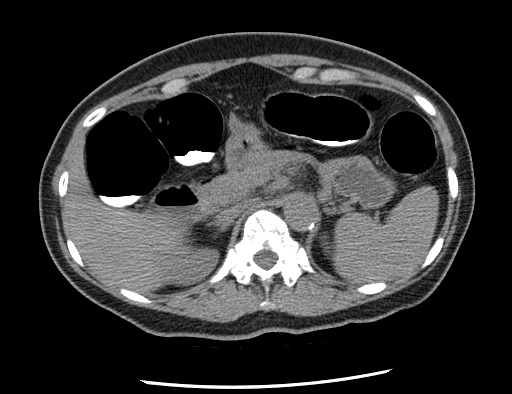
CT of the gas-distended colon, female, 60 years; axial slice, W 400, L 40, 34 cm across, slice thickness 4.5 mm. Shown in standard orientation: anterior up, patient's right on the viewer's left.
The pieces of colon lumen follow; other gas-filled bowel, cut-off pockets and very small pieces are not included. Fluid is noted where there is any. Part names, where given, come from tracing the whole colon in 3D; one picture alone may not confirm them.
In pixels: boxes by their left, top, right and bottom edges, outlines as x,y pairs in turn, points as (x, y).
Position: supine, as the fluid layers on the posterior side.
The slice lies about 16 cm above the top of the iliac crests. 4 separate pieces of colon lumen.
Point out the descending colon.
On the patient's left, (l=382, t=113, r=432, b=170), 3.4 cm wide.
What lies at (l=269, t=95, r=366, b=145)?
Splenic flexure running into the transverse colon, 3.2 cm wide, about 5% fluid, tagged bright, near 820 HU, up to 5 mm deep, fluid at (l=318, t=139, r=355, b=145).
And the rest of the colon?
Ascending colon near the hepatic flexure, on the patient's right, (l=88, t=112, r=167, b=205), 4.2 cm wide, about 5% fluid, tagged (980 HU), up to 9 mm deep, fluid at (l=100, t=193, r=142, b=205).
Hepatic flexure, on the patient's right, outline (186,94,195,94,209,101,221,121,220,136,210,158,191,164,183,164,176,158,176,154,152,129,147,119,150,117,153,120,160,133,163,126,168,131,171,117,162,106), 3.4 cm wide, 10% of it is fluid, tagged (1400 HU), up to 10 mm deep, fluid at (l=176, t=150, r=213, b=164).
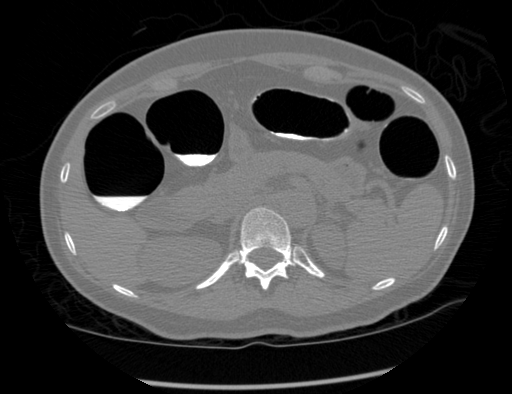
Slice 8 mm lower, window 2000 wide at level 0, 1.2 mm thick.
4 separate pieces of colon lumen.
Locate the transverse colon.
On the patient's right, (l=146, t=90, r=223, b=165), 4.0 cm wide, fluid fills about 10%, tagged bright, near 1450 HU, up to 9 mm deep, fluid at (l=176, t=153, r=216, b=165); near the midline, (l=253, t=89, r=347, b=140), 3.1 cm wide, 5% of it is fluid, contrast-tagged, about 1240 HU, up to 6 mm deep, fluid at (l=273, t=132, r=309, b=140).
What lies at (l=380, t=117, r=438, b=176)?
Descending colon near the splenic flexure, 3.7 cm wide.
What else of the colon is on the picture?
Ascending colon near the hepatic flexure, on the patient's right, (l=84, t=113, r=163, b=211), 5.0 cm wide, 10% of it is fluid, tagged (1020 HU), up to 12 mm deep, fluid at (l=94, t=194, r=147, b=211).
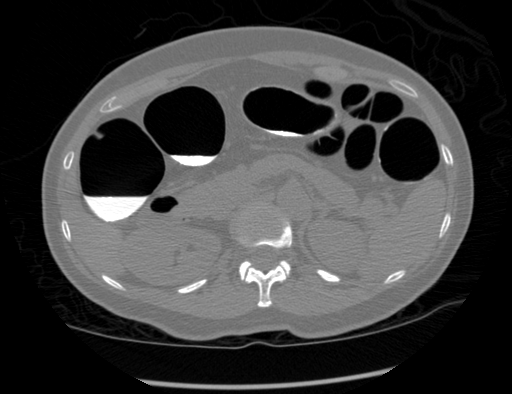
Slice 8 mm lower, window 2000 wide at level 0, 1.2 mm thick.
4 separate pieces of colon lumen.
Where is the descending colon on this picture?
On the patient's left, (l=380, t=118, r=438, b=180), 3.8 cm wide.
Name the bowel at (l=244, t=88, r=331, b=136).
Transverse colon near the splenic flexure, 3.0 cm wide, about 5% fluid, tagged bright, near 1370 HU, up to 5 mm deep, fluid at (l=270, t=130, r=301, b=136).
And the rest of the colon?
Ascending colon near the hepatic flexure, on the patient's right, (l=80, t=119, r=164, b=221), 5.0 cm wide, about 20% fluid, tagged (1030 HU), up to 19 mm deep, fluid at (l=85, t=194, r=146, b=221).
Transverse colon near the hepatic flexure, on the patient's right, (l=144, t=87, r=224, b=165), 4.8 cm wide, 10% of it is fluid, tagged bright, near 1490 HU, up to 8 mm deep, fluid at (l=171, t=154, r=215, b=165).